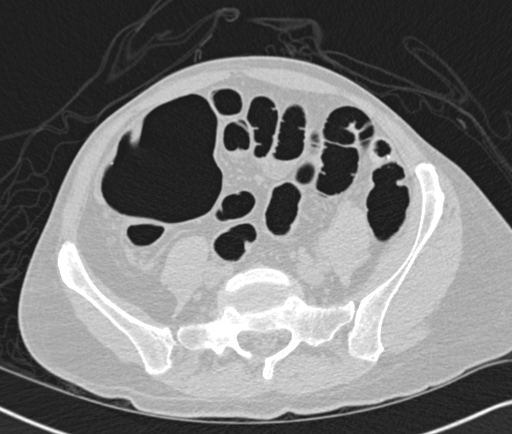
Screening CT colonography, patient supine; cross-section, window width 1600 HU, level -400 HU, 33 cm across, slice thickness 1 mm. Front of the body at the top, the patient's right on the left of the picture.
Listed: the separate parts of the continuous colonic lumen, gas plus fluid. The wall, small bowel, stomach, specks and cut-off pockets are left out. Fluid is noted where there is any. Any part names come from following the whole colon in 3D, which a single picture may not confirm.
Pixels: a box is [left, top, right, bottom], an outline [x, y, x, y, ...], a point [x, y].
Height: about 3 cm below the top of the iliac crests. 6 separate pieces of colon lumen.
1. Colon, on the patient's right: [102, 95, 221, 222]; 5.8 cm wide.
2. Colon, near the midline: outline [243, 224, 248, 224, 253, 228, 255, 233, 254, 238, 252, 240, 243, 240, 243, 251, 236, 259, 227, 259, 222, 257, 215, 249, 216, 240, 222, 234, 229, 232, 232, 228]; 1.7 cm wide.
3. Colon, near the midline: [266, 183, 299, 233]; 1.8 cm wide.
4. Colon, on the patient's left: [297, 165, 312, 182]; 0.9 cm wide.
5. Colon, on the patient's left: [367, 163, 408, 239]; 2.5 cm wide.
6. Colon, on the patient's left: [376, 141, 389, 155]; 0.7 cm wide.